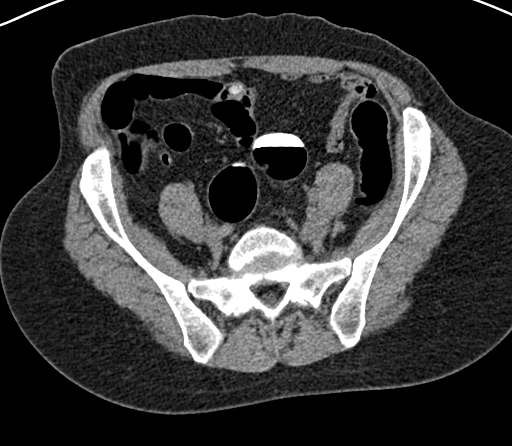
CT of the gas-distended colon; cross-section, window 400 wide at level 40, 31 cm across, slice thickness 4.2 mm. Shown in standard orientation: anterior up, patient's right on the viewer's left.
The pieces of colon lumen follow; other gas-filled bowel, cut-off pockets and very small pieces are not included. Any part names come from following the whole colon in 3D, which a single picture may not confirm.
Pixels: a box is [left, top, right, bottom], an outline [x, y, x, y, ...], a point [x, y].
Patient prone: fluid settles along the anterior wall.
Level: about 4 cm below the iliac crests. The open lumen of the colon shows in 4 places.
1. Cecum, on the patient's right: [124, 151, 137, 168]; 0.7 cm wide; gas-filled, no fluid.
2. Sigmoid colon, near the midline: [210, 168, 255, 219]; 2.7 cm wide; filled with gas.
3. Sigmoid colon, near the midline: [255, 134, 304, 177]; 2.3 cm wide; 35% of it is fluid, tagged bright, near 900 HU, up to 10 mm deep, fluid at [255, 134, 302, 149].
4. Sigmoid-descending junction, on the patient's left: [353, 103, 388, 196]; 2.0 cm wide; filled with gas.